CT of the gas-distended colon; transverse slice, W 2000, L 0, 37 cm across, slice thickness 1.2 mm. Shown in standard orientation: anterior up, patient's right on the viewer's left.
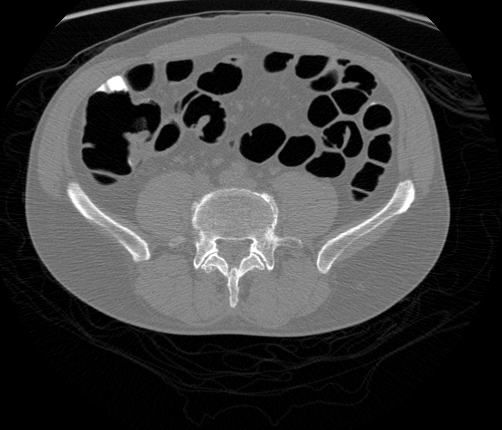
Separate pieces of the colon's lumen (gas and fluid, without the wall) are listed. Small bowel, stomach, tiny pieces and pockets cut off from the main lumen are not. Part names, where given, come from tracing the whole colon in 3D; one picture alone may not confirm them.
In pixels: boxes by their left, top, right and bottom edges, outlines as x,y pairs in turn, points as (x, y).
Position: prone, as the fluid layers on the front side.
Level: about 1 cm below the iliac crests. The open lumen of the colon shows in 5 places.
1. Cecum near the ascending colon, on the patient's right: outline (114,76,122,78,134,106,156,104,159,108,159,122,152,132,142,116,138,125,140,130,121,134,127,142,126,163,130,170,123,174,89,167,82,151,95,147,90,141,83,142,89,99,95,89); 3.4 cm wide; about 10% fluid, tagged bright, near 1100 HU, up to 14 mm deep, fluid at (l=94, t=76, r=127, b=94).
2. Cecum-ascending junction, on the patient's right: (l=95, t=175, r=114, b=183); 0.5 cm wide; gas only.
3. Sigmoid-descending junction, on the patient's left: outline (366,163,371,163,383,169,382,172,377,175,376,184,372,190,367,190,352,185,352,182,357,173,365,166); 1.5 cm wide; gas-filled, no fluid.
4. Sigmoid-descending junction, on the patient's left: (l=363, t=105, r=390, b=129); 1.6 cm wide; gas-filled, no fluid.
5. Sigmoid-descending junction, on the patient's left: (l=368, t=135, r=390, b=161); 1.6 cm wide; filled with gas.